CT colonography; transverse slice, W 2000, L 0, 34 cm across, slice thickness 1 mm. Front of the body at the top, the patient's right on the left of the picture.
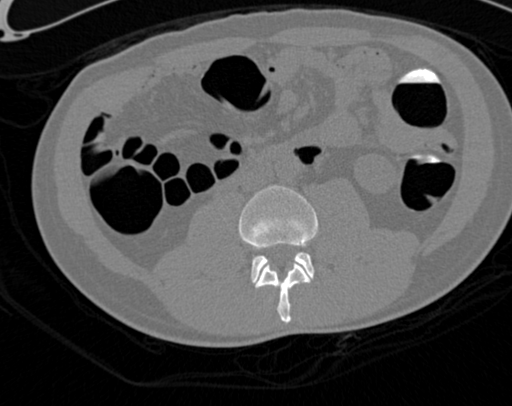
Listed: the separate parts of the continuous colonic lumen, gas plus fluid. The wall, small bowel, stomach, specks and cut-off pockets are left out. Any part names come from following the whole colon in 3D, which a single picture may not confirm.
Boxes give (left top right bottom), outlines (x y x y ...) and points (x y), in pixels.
The fluid lies against the front wall of the bowel, so the patient is prone (face down).
Height: about 6 cm above the iliac crests. Colon lumen: 4 pieces.
| Part | Side | Place | Width | Content |
| --- | --- | --- | --- | --- |
| ascending colon | on the patient's right | (90 166 161 233) | 3.8 cm | filled with gas |
| transverse colon | on the patient's right | (202 56 269 109) | 3.0 cm | gas-filled, no fluid |
| transverse colon | on the patient's left | (393 68 445 126) | 3.2 cm | about 20% fluid, tagged (1020 HU), up to 11 mm deep, fluid at (399 68 439 84) |
| descending colon | on the patient's left | (401 155 454 209) | 2.6 cm | fluid fills about 10%, tagged (420 HU), up to 7 mm deep, fluid at (411 155 444 164) |